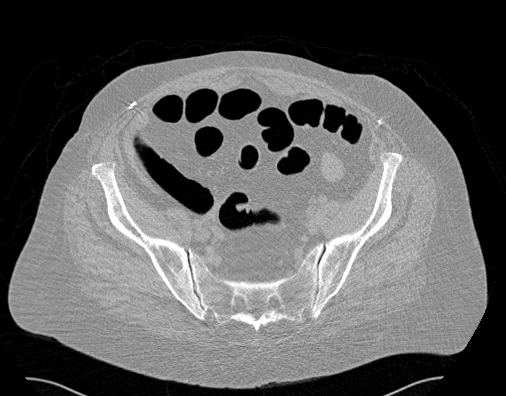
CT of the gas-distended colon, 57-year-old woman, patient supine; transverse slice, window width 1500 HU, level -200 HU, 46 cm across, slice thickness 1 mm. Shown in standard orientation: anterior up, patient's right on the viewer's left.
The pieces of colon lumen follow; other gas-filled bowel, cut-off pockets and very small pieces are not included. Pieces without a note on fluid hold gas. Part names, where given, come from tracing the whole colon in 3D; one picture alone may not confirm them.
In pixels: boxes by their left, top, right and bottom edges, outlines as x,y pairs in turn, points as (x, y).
The slice lies about 8 cm below the top of the iliac crests. The open lumen of the colon shows in 4 places.
1. Sigmoid colon, near the midline: outline (234,193,241,193,245,195,247,199,244,202,234,204,235,209,239,213,245,211,248,214,251,211,256,216,258,214,257,213,265,210,276,218,261,222,254,221,251,224,236,228,225,226,220,220,219,211,222,205); 1.8 cm wide.
2. Sigmoid colon, on the patient's left: outline (293,147,299,148,304,151,308,155,309,160,300,171,283,173,278,169,278,163,283,158,289,156,289,151); 1.8 cm wide.
3. Sigmoid colon, on the patient's left: (l=289, t=99, r=322, b=126); 2.1 cm wide.
4. Sigmoid colon, on the patient's left: outline (327,105,342,108,346,117,348,115,355,117,356,123,361,127,359,136,355,142,351,143,342,136,342,130,344,128,342,123,335,131,330,131,324,127,325,110); 1.8 cm wide.